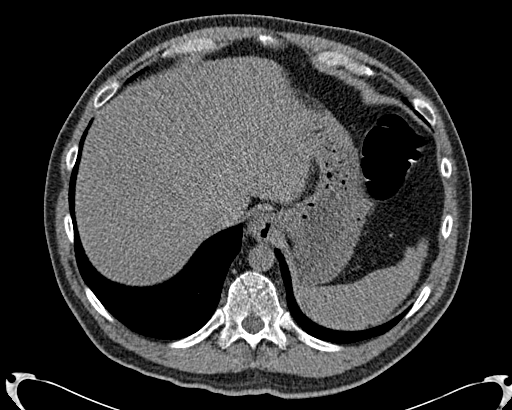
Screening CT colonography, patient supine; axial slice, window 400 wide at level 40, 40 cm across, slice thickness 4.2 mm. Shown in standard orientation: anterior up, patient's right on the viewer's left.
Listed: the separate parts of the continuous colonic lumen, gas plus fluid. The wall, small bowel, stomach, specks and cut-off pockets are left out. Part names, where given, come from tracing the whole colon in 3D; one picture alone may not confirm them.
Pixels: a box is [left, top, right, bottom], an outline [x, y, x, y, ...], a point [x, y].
The slice lies about 22 cm above the top of the iliac crests. The open lumen of the colon shows in one place.
Left colic (splenic) flexure, on the patient's left, at outline [391, 115, 398, 117, 416, 137, 417, 143, 413, 148, 417, 154, 405, 159, 408, 165, 394, 189, 386, 195, 377, 196, 371, 191, 369, 184, 378, 180, 367, 177, 364, 172, 363, 159, 372, 158, 363, 153, 364, 144, 374, 128, 388, 131, 394, 128, 393, 125, 379, 122, 384, 116]: 3.0 cm wide, filled with gas.